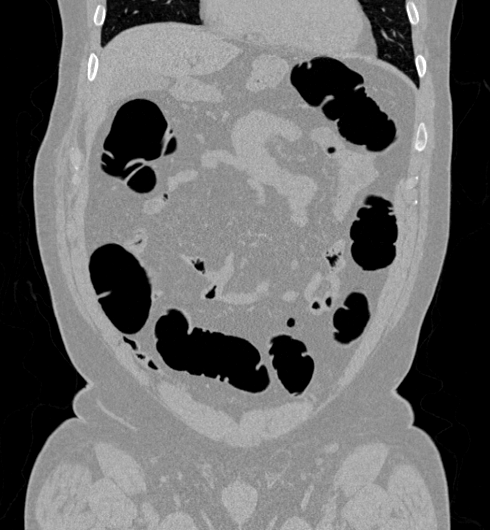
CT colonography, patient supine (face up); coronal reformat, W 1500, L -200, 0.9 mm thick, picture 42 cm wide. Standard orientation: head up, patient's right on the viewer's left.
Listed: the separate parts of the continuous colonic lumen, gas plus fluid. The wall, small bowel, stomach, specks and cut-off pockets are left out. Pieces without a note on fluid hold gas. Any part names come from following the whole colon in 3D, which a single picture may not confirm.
Positions are pixels; a box gives two corners and an outline is an SVG path.
9 separate pieces of colon lumen.
1. Cecum, on the patient's right: x1=89 y1=244 x2=150 y2=333; 3.8 cm wide.
2. Hepatic flexure, on the patient's right: outline M136 99L147 100L158 107L166 127L160 140L159 155L149 160L132 158L123 170L141 164L123 178L104 170L102 165L106 164L102 160L103 154L115 158L110 150L104 148V143L117 111Z; 4.3 cm wide.
3. Hepatic flexure, on the patient's right: x1=128 y1=166 x2=155 y2=192; 1.9 cm wide.
4. Sigmoid colon, on the patient's right: outline M172 309L185 319L187 335L197 328L247 341L259 355L254 369L265 367L266 386L252 392L233 385L227 376L221 380L218 373L210 377L167 364L157 349L159 339L155 330L159 319Z; 3.5 cm wide.
5. Hepatic flexure running into the ascending colon, on the patient's right: x1=165 y1=137 x2=175 y2=153; 0.7 cm wide.
6. Sigmoid colon, on the patient's left: x1=269 y1=336 x2=313 y2=393; 2.8 cm wide.
7. Descending colon running into the splenic flexure, on the patient's left: outline M319 58L336 60L361 77L362 82L353 90L363 88L365 96L394 125V135L388 145L368 149L366 144L354 143L341 135L340 119H330L322 108L335 98L333 94H326L316 106L304 99L292 83L293 68L306 63L309 69L311 61Z; 3.7 cm wide.
8. Junction of the sigmoid and descending colon, on the patient's left: x1=333 y1=293 x2=368 y2=342; 2.3 cm wide.
9. Descending colon, on the patient's left: x1=350 y1=196 x2=396 y2=269; 3.5 cm wide.